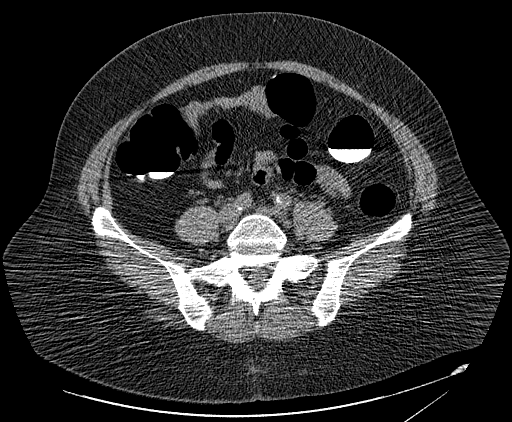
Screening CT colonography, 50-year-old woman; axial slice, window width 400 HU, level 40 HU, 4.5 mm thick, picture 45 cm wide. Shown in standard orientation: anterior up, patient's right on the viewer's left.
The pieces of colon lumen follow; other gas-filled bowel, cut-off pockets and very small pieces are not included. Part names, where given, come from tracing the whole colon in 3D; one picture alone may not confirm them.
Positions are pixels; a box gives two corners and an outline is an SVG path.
Position: supine, as the fluid layers on the posterior side.
Level: about 3 cm below the top of the iliac crests. Colon lumen: 4 pieces.
| Part | Side | Place | Width | Content |
| --- | --- | --- | --- | --- |
| ascending colon near the cecum | on the patient's right | outline M165 105L176 110L179 119L189 130V153L185 157L182 144L177 142L172 149L178 164L171 174L139 178L134 172L121 167L117 161L118 150L123 144H131V133L139 120L144 117L155 119L153 110Z | 3.9 cm | fluid fills about 5%, tagged bright, near 1080 HU, up to 7 mm deep, fluid at x1=136 y1=171 x2=171 y2=178 |
| transverse colon | on the patient's left | x1=268 y1=75 x2=314 y2=125 | 3.6 cm | filled with gas |
| transverse colon | on the patient's left | x1=329 y1=116 x2=372 y2=161 | 3.5 cm | 30% of it is fluid, contrast-tagged, about 1260 HU, up to 14 mm deep, fluid at x1=329 y1=146 x2=369 y2=161 |
| junction of the sigmoid and descending colon | on the patient's left | x1=361 y1=185 x2=394 y2=214 | 2.3 cm | gas only |